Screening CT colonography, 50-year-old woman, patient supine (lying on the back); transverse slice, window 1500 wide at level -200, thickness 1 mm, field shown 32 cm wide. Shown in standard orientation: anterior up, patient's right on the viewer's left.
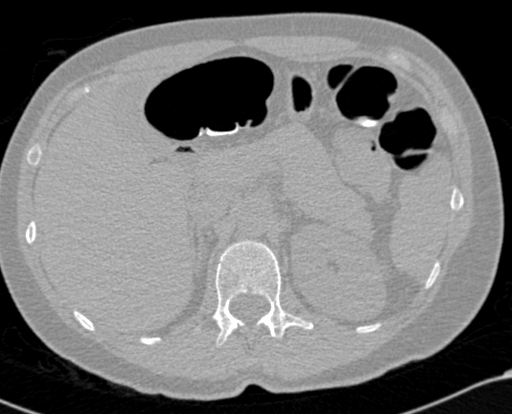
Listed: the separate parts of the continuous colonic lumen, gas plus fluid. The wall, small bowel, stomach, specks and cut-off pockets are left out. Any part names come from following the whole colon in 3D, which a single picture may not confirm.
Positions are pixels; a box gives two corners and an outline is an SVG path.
Level: about 12 cm above the iliac crests. The open lumen of the colon shows in 5 places.
| Part | Side | Place | Width | Content |
| --- | --- | --- | --- | --- |
| hepatic flexure | near the midline | x1=145 y1=57 x2=272 y2=139 | 4.4 cm | a little fluid, contrast-tagged, about 500 HU, up to 6 mm deep, fluid at x1=201 y1=127 x2=239 y2=135 |
| transverse colon near the left colic (splenic) flexure | on the patient's left | x1=328 y1=65 x2=351 y2=87 | 0.9 cm | gas-filled, no fluid |
| transverse colon near the left colic (splenic) flexure | on the patient's left | x1=337 y1=67 x2=396 y2=118 | 2.7 cm | gas only |
| descending colon near the left colic (splenic) flexure | on the patient's left | x1=380 y1=109 x2=435 y2=154 | 2.4 cm | no fluid |
| descending colon | on the patient's left | x1=395 y1=155 x2=425 y2=168 | 0.7 cm | filled with gas |